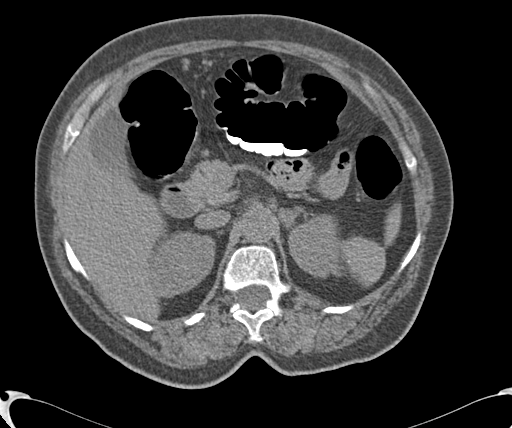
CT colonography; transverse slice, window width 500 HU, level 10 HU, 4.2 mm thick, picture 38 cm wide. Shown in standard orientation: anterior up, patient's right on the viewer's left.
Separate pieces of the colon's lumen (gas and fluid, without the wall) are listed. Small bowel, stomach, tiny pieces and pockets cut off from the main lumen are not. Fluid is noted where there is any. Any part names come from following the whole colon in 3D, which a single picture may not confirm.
In pixels: boxes by their left, top, right and bottom edges, outlines as x,y pairs in turn, points as (x, y).
Position: supine, as the fluid layers on the posterior side.
Level: about 10 cm above the top of the iliac crests. Colon lumen: 5 pieces.
1. Hepatic flexure, on the patient's right: (l=121, t=71, r=196, b=172); 3.9 cm wide.
2. Transverse colon, near the midline: outline (229,71,242,83,242,92,255,92,243,97,242,104,256,107,260,103,276,103,287,110,296,102,306,109,307,101,318,100,315,93,305,94,317,78,337,83,345,101,334,118,334,132,320,146,308,147,298,155,265,155,231,142,227,136,229,127,224,129,217,120,223,110,216,107,222,98,217,82,222,79,234,84,227,76); 3.8 cm wide; 10% of it is fluid, tagged (980 HU), fluid at outline (228,132,232,136,238,136,248,142,281,142,287,148,301,149,306,147,307,151,298,155,288,155,285,153,265,155,258,151,245,149,239,144,231,142,227,136).
3. Transverse colon, near the midline: (l=233, t=61, r=246, b=79); 0.8 cm wide.
4. Transverse colon, near the midline: (l=252, t=59, r=280, b=93); 1.8 cm wide.
5. Descending colon, on the patient's left: (l=357, t=138, r=400, b=197); 2.9 cm wide.